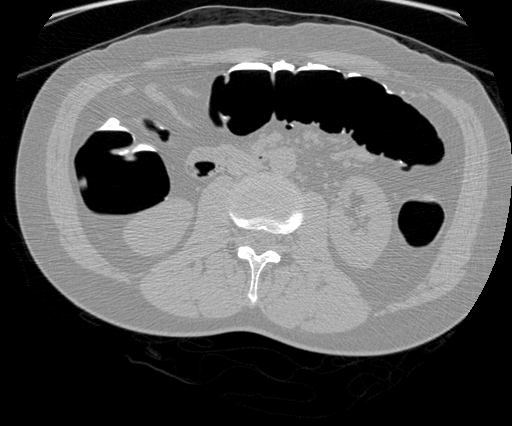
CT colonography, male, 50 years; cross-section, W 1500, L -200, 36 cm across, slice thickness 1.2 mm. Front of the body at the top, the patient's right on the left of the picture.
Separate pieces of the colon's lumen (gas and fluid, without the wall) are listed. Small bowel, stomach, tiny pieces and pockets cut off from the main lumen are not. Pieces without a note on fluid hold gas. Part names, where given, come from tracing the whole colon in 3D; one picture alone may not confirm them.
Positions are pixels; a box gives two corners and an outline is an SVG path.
Position: prone, as the fluid layers on the anterior side.
Level: about 7 cm above the top of the iliac crests. The open lumen of the colon shows in 3 places.
Colon, on the patient's right, at x1=75 y1=118 x2=169 y2=213: 3.8 cm wide, fluid fills about 5%, tagged bright, near 990 HU, up to 10 mm deep, fluid at x1=98 y1=118 x2=126 y2=132 and x1=133 y1=145 x2=154 y2=153. Colon, on the patient's left, at outline M279 61L297 68L324 65L345 80L354 72L379 84L387 94L399 97L427 120L442 144V156L434 163H415L404 168L408 164L400 158L386 156L383 151L371 152L365 143L359 144L352 137V128L347 132L343 126L338 132H328L320 127L319 121L288 122L286 118H277L274 110L266 122L246 134L232 132L227 124L231 117L219 110L221 124L213 121L210 101L217 77L222 76L225 85L230 80V70L241 63L273 67Z: 3.9 cm wide, 5% of it is fluid, tagged bright, near 1190 HU, fluid at x1=230 y1=61 x2=332 y2=75 and x1=347 y1=72 x2=360 y2=78. Colon, on the patient's left, at x1=398 y1=202 x2=443 y2=245: 2.7 cm wide.
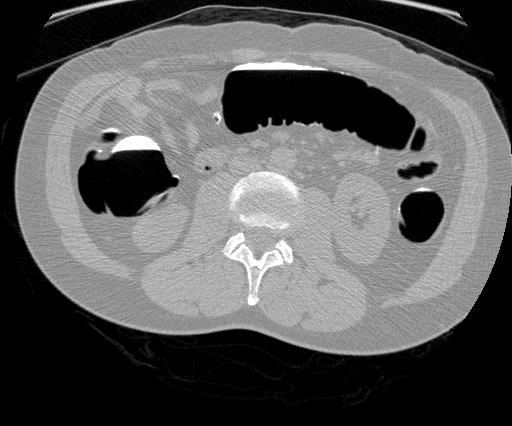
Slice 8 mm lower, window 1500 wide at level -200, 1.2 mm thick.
Colon lumen: 5 pieces.
Colon, on the patient's right, at outline M131 136L147 137L156 144L177 183L156 191L135 214L115 215L106 202L103 203L105 211L96 212L81 195L79 170L90 152H94L92 158L96 161L108 160L115 154L116 145Z: 3.9 cm wide, about 10% fluid, contrast-tagged, about 1890 HU, up to 12 mm deep, fluid at x1=113 y1=136 x2=158 y2=153. Colon, on the patient's right, at x1=104 y1=128 x2=117 y2=140: 0.5 cm wide, fluid fills about 40%, tagged bright, near 630 HU, up to 4 mm deep, fluid at x1=105 y1=128 x2=117 y2=133. Colon, on the patient's left, at outline M274 62L324 68L358 79L368 88L389 96L414 121L404 146L374 144L354 130H332L316 120L307 124L293 120L287 124L283 118L280 124H273L271 116L264 126L259 122L256 129L233 131L226 124L222 101L228 75L240 65Z: 4.0 cm wide, about 5% fluid, tagged bright, near 1280 HU, up to 8 mm deep, fluid at x1=233 y1=62 x2=317 y2=72. Colon, on the patient's left, at x1=400 y1=192 x2=443 y2=241: 2.7 cm wide, gas-filled; some tagged residue lies along the wall. Colon, on the patient's left, at x1=411 y1=129 x2=424 y2=149: 0.7 cm wide.
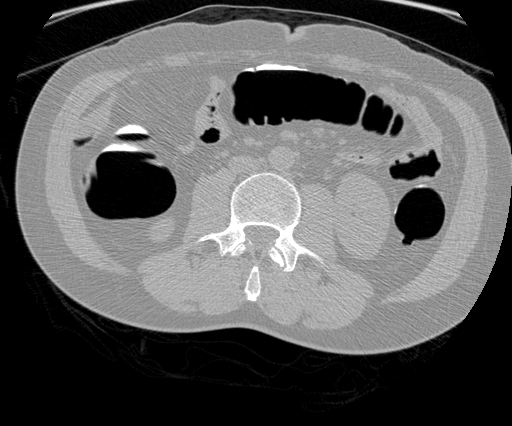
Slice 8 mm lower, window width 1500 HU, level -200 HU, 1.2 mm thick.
6 separate pieces of colon lumen.
Colon, on the patient's right, at x1=86 y1=145 x2=175 y2=218: 4.2 cm wide, about 5% fluid, tagged bright, near 930 HU, up to 6 mm deep, fluid at x1=103 y1=145 x2=139 y2=152. Colon, on the patient's right, at x1=117 y1=125 x2=147 y2=139: 1.0 cm wide, 65% of it is fluid, tagged bright, near 1110 HU, up to 8 mm deep, fluid at x1=117 y1=125 x2=145 y2=135. Colon, near the midline, at x1=233 y1=64 x2=364 y2=124: 3.6 cm wide, fluid fills about 5%, contrast-tagged, about 1340 HU, up to 6 mm deep, fluid at x1=246 y1=64 x2=299 y2=72. Colon, on the patient's left, at x1=363 y1=96 x2=391 y2=133: 1.7 cm wide. Colon, on the patient's left, at x1=391 y1=116 x2=402 y2=134: 0.5 cm wide. Colon, on the patient's left, at x1=395 y1=185 x2=443 y2=243: 3.2 cm wide.